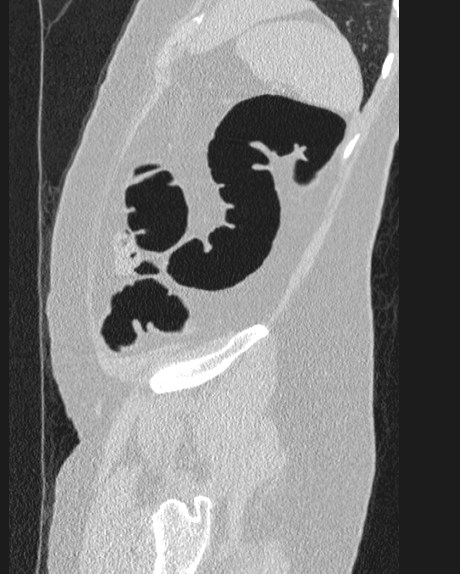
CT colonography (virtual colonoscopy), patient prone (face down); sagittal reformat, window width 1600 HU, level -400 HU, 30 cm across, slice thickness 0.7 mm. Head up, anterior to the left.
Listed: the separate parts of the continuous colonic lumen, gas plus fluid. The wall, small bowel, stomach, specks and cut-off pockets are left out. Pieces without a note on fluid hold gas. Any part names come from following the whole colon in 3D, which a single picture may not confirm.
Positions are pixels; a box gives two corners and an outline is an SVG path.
The plane lies 11 cm left of the midline. Colon lumen: 3 pieces.
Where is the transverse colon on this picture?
x1=126 y1=171 x2=187 y2=251, 3.2 cm wide; splenic flexure running into the transverse colon, outline M263 95L287 97L334 113L345 124L342 138L306 182L296 179V163L309 160L304 153L306 145L295 142L291 151L279 155L261 140H249L247 144L268 160L266 164L253 162L250 167L269 172L279 206L278 226L270 248L255 270L228 287L205 289L179 283L167 271L173 252L196 239L207 253L213 248L209 235L216 228L236 227L226 220L227 211L235 205L223 199L220 188L225 184L213 178L209 145L233 107Z, 3.3 cm wide.
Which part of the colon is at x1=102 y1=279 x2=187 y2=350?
Descending colon near the sigmoid colon, 2.6 cm wide.